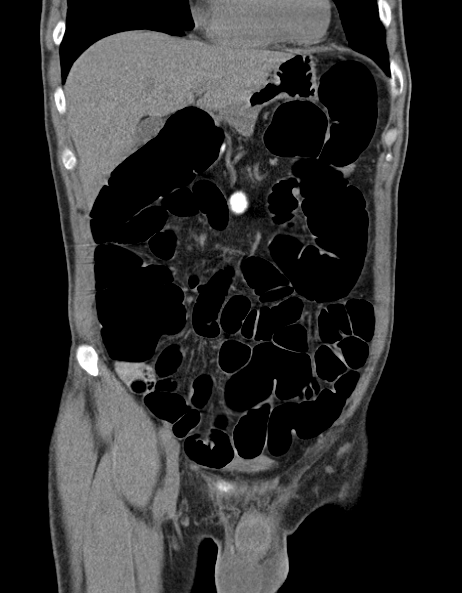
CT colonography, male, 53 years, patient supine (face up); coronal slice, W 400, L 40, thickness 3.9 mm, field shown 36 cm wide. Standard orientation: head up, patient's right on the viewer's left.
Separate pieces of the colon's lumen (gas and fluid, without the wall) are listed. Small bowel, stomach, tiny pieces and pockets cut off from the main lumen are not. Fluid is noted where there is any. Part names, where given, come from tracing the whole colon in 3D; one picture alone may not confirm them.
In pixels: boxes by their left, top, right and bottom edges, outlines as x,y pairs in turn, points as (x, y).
8 separate pieces of colon lumen.
1. Right colic (hepatic) flexure running into the ascending colon, on the patient's right: outline (189,108,204,113,219,131,216,157,202,170,192,167,189,181,171,187,138,208,97,241,92,222,101,220,93,217,92,212,102,189,112,188,112,173,155,139,171,117); 4.4 cm wide.
2. Cecum, on the patient's right: (l=96, t=247, r=184, b=360); 5.2 cm wide.
3. Sigmoid colon, on the patient's left: outline (265,343,291,353,305,354,309,362,308,379,295,393,279,396,276,391,278,379,275,376,271,379,271,388,267,393,248,405,236,405,229,397,229,385,250,366,255,347); 2.7 cm wide.
4. Transverse colon, near the midline: (l=233, t=203, r=246, b=213); 0.7 cm wide; fluid-filled, almost no gas, tagged (390 HU).
5. Transverse colon, on the patient's left: (l=265, t=101, r=325, b=155); 3.9 cm wide.
6. Sigmoid colon, on the patient's left: outline (350,374,356,376,354,384,343,398,338,414,327,426,309,436,300,436,296,428,291,426,288,429,289,442,285,450,272,450,269,445,270,422,276,409,288,404,299,406,315,403,324,390,335,395,338,393,337,382); 2.5 cm wide.
7. Transverse colon, on the patient's left: outline (304,163,316,163,338,173,345,180,344,187,355,188,364,203,366,226,361,265,350,288,334,299,317,300,300,292,277,255,281,245,272,242,294,242,297,247,313,248,318,257,345,260,321,245,318,240,325,236,314,234,309,225,303,208,308,198,303,192,305,177,298,171); 4.1 cm wide; a trace of fluid.
8. Transverse colon near the left colic (splenic) flexure, on the patient's left: (l=319, t=63, r=375, b=165); 4.0 cm wide.